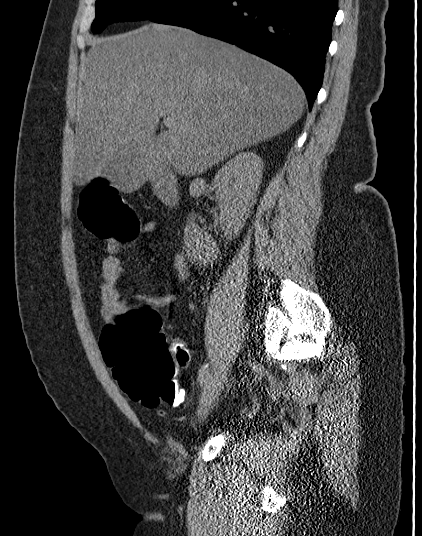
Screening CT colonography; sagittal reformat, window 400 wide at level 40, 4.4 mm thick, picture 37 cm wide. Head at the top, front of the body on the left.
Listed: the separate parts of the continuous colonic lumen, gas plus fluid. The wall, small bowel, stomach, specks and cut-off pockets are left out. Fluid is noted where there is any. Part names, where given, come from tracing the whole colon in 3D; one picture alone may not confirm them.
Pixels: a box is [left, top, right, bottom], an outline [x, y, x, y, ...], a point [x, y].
Position: supine (lying on the back), as the fluid layers on the posterior side.
The plane lies 6 cm right of the midline. Colon lumen: 3 pieces.
1. Transverse colon near the right colic (hepatic) flexure: [79, 187, 128, 236]; 3.4 cm wide.
2. Cecum: outline [139, 311, 156, 312, 159, 317, 156, 333, 163, 334, 173, 370, 167, 381, 184, 392, 176, 405, 161, 394, 153, 406, 144, 403, 141, 397, 132, 398, 113, 374, 113, 368, 120, 365, 108, 365, 104, 359, 100, 340, 106, 326, 116, 327, 124, 316]; 4.5 cm wide; a little fluid, tagged (940 HU), up to 11 mm deep, fluid at [172, 386, 184, 405].
3. Transverse colon running into the right colic (hepatic) flexure: [117, 216, 137, 239]; 1.3 cm wide.